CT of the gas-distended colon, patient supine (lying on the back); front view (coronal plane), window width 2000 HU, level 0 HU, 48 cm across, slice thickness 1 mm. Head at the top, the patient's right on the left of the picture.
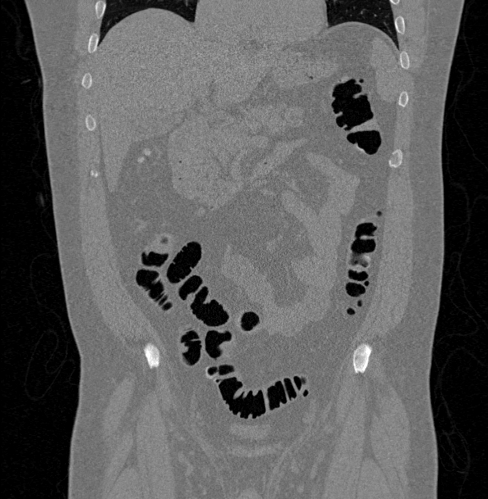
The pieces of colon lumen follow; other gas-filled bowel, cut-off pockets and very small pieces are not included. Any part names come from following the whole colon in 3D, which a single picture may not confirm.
Boxes give (left top right bottom), outlines (x y x y ...) and points (x y), in pixels.
Colon lumen: 11 pieces.
Sigmoid colon, on the patient's right, at outline (209 331 215 331 217 333 228 332 230 334 229 339 223 340 217 345 216 347 219 351 219 355 215 357 211 356 206 350 205 339): 1.5 cm wide, gas only. Sigmoid colon, on the patient's right, at (219 365 232 373): 0.8 cm wide, gas-filled, no fluid. Sigmoid colon, near the midline, at outline (232 378 235 378 237 382 241 383 233 393 232 398 234 400 243 392 241 396 243 399 250 391 254 397 260 391 264 406 263 413 257 414 253 417 253 414 250 412 245 418 240 415 241 412 239 410 235 414 230 410 230 406 224 399 219 385 224 379): 1.7 cm wide, gas only. Sigmoid colon, on the patient's left, at outline (279 381 283 388 285 402 279 400 278 406 275 406 271 409 270 400 268 396 268 388 274 386): 1.6 cm wide, gas-filled, no fluid. Sigmoid colon, on the patient's left, at (284 379 295 397): 0.7 cm wide, filled with gas. Sigmoid colon, on the patient's left, at (294 377 300 388): 0.5 cm wide, no fluid. Descending colon running into the left colic (splenic) flexure, on the patient's left, at outline (351 79 360 88 359 92 355 92 351 96 355 99 365 96 372 116 359 124 345 129 348 126 347 124 345 123 340 126 337 123 336 119 343 115 343 111 334 111 332 103 336 98 333 92 336 86 344 84): 2.5 cm wide, no fluid. Junction of the sigmoid and descending colon, on the patient's left, at (346 283 364 296): 1.1 cm wide, filled with gas. Descending colon, on the patient's left, at outline (373 130 378 132 380 143 376 148 376 151 372 153 369 153 359 146 356 141 350 142 347 138 348 135 352 133 353 134 357 132): 1.9 cm wide, gas-filled, no fluid. Descending colon, on the patient's left, at outline (365 223 370 223 375 227 372 231 373 235 367 238 369 240 373 240 374 247 372 251 360 252 362 255 368 257 367 265 353 266 349 261 350 255 354 251 352 249 352 245 357 237 357 227 358 225): 1.5 cm wide, part gas, part fluid. Junction of the sigmoid and descending colon, on the patient's left, at (349 270 367 280): 0.7 cm wide, gas-filled, no fluid.